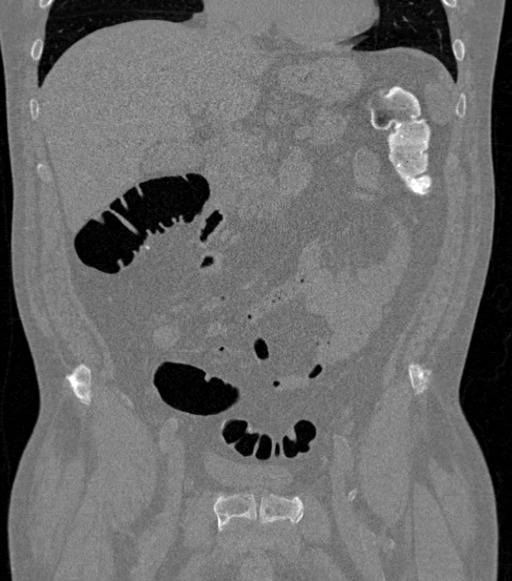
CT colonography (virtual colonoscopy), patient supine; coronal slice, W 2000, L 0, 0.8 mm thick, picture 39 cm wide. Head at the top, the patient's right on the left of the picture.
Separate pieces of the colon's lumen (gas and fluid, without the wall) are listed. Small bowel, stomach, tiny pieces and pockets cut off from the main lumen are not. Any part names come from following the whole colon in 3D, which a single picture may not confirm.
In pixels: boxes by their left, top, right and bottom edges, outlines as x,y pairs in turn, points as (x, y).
The open lumen of the colon shows in 6 places.
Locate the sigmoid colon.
On the patient's right, (l=154, t=362, r=237, b=414), 3.3 cm wide, filled with gas; near the midline, outline (236,420,246,422,246,427,244,429,245,434,257,435,250,454,244,455,237,450,235,447,240,440,239,438,228,442,223,434,227,424), 1.4 cm wide, gas-filled, no fluid; near the midline, (l=256, t=435, r=270, b=458), 0.9 cm wide, filled with gas; on the patient's left, outline (301,420,308,421,312,424,315,432,314,436,307,442,308,449,306,451,298,451,295,455,287,456,284,450,284,437,286,436,290,441,295,443,297,441,295,426), 1.5 cm wide, gas-filled, no fluid.
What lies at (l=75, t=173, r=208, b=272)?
Right colic (hepatic) flexure running into the ascending colon, 3.3 cm wide, gas only.
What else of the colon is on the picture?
Descending colon running into the splenic flexure, on the patient's left, outline (394,87,414,97,419,107,417,118,423,119,428,126,423,173,428,175,430,186,422,194,409,188,390,158,388,138,395,131,396,124,377,128,372,123,370,95,374,91,386,92), 2.8 cm wide, fluid-filled, almost no gas, tagged bright, near 430 HU.